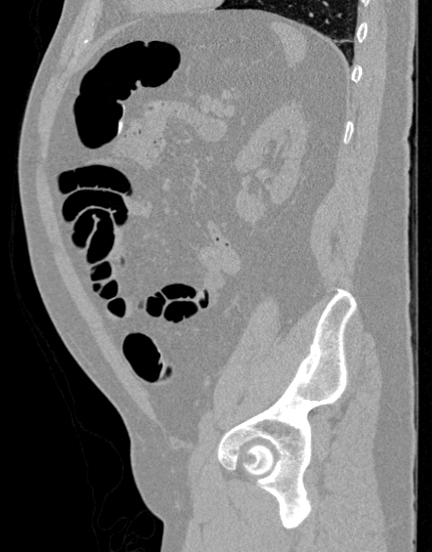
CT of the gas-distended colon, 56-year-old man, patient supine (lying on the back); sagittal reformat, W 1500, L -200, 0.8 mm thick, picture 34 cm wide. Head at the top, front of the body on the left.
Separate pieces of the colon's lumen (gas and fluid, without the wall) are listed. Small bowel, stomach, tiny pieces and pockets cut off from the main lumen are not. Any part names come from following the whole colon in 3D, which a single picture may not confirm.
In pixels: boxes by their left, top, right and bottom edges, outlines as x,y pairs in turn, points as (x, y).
The plane lies 7 cm left of the midline. The open lumen of the colon shows in 2 places.
Splenic flexure running into the transverse colon at outline (136,41,145,47,152,41,172,45,179,54,177,67,159,85,145,86,137,79,135,88,125,98,116,98,121,107,121,130,108,141,90,147,80,137,74,111,81,83,106,53): 3.6 cm wide, under 5% fluid, contrast-tagged, about 460 HU, up to 5 mm deep, fluid at (l=117, t=119, r=122, b=133). Sigmoid colon at (l=123, t=333, r=161, b=381): 2.3 cm wide, no fluid.